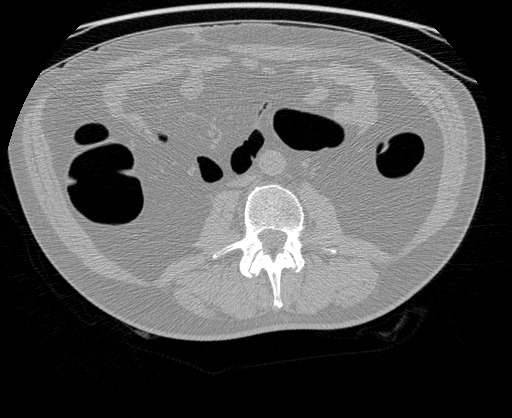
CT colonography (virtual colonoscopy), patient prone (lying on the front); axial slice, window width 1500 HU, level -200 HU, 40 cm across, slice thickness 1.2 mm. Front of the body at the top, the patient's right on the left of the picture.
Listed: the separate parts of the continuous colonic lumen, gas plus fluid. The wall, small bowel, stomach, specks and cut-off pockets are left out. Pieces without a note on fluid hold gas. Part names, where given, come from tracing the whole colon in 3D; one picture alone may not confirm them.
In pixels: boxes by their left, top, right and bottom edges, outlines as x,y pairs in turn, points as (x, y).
Level: about 4 cm above the top of the iliac crests. Colon lumen: 4 pieces.
1. Cecum near the ascending colon, on the patient's right: (l=68, t=144, r=142, b=223); 4.2 cm wide.
2. Cecum, on the patient's right: (l=75, t=124, r=107, b=143); 1.4 cm wide.
3. Sigmoid colon, on the patient's left: (l=274, t=110, r=343, b=150); 2.9 cm wide.
4. Descending colon, on the patient's left: (l=377, t=133, r=423, b=177); 2.6 cm wide.